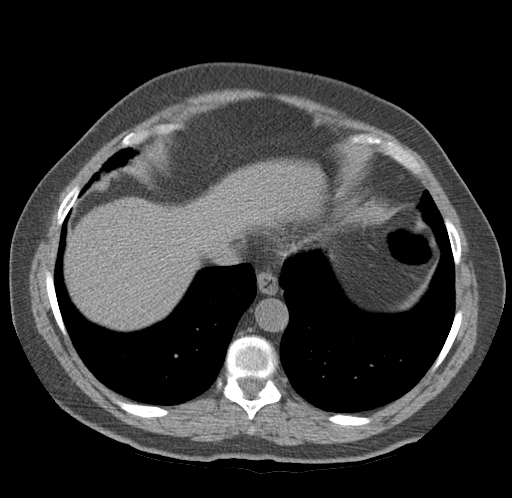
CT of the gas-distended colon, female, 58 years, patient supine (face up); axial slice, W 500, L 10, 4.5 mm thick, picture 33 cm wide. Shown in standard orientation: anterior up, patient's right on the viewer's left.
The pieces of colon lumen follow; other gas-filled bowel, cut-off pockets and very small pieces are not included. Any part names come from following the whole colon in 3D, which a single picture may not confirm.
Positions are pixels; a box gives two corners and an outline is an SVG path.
Height: about 19 cm above the top of the iliac crests. The open lumen of the colon shows in one place.
1. Colonic loop, on the patient's left: x1=395 y1=239 x2=425 y2=261; 1.3 cm wide; no fluid.
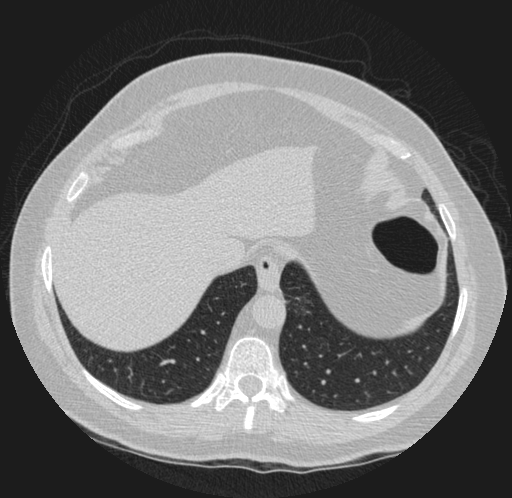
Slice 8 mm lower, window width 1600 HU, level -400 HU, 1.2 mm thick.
One piece of colon lumen.
1. Colonic loop, on the patient's left: x1=373 y1=217 x2=437 y2=273; 3.1 cm wide; filled with gas.
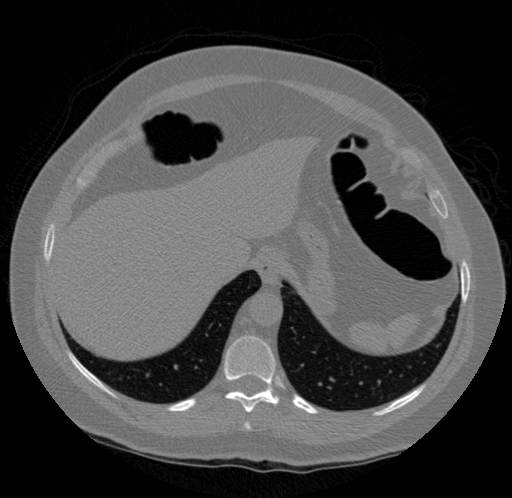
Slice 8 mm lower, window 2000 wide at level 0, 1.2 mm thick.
The open lumen of the colon shows in 2 places.
1. Colonic loop, on the patient's right: x1=144 y1=112 x2=221 y2=163; 2.9 cm wide; gas only.
2. Colonic loop, on the patient's left: outline M337 153L355 155L364 168L365 174L347 192L370 183L373 193L382 196L385 206L373 217L375 220L395 210L413 217L436 237L440 253L450 263L444 275L433 279L406 275L363 241L334 183L331 159Z; 3.4 cm wide; gas only.